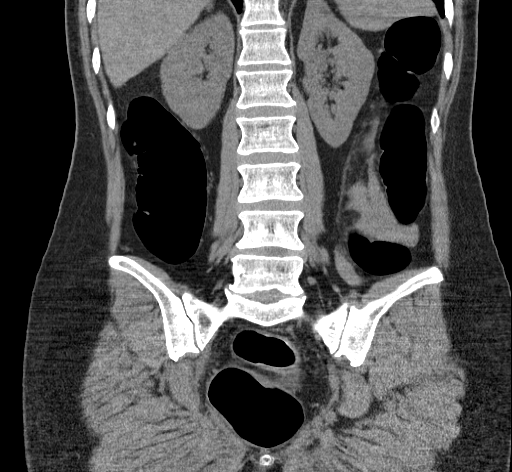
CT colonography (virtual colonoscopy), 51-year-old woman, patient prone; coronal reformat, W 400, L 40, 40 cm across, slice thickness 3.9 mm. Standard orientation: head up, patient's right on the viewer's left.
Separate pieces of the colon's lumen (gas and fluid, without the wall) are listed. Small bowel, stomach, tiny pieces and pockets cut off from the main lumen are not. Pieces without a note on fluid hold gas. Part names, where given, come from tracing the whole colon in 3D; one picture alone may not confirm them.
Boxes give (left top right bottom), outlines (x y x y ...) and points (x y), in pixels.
Colon lumen: 6 pieces.
| Part | Side | Place | Width |
| --- | --- | --- | --- |
| hepatic flexure running into the ascending colon | on the patient's right | (122 98 205 261) | 4.9 cm |
| rectum | near the midline | outline (227 370 239 371 265 390 294 400 301 413 294 431 281 441 268 445 242 435 209 396 213 381) | 4.0 cm |
| sigmoid colon near the rectum | near the midline | (235 333 292 365) | 2.0 cm |
| junction of the sigmoid and descending colon | on the patient's left | (352 239 407 273) | 2.3 cm |
| descending colon running into the left colic (splenic) flexure | on the patient's left | (380 17 439 97) | 3.6 cm |
| transverse colon | on the patient's left | (381 106 425 219) | 3.4 cm |